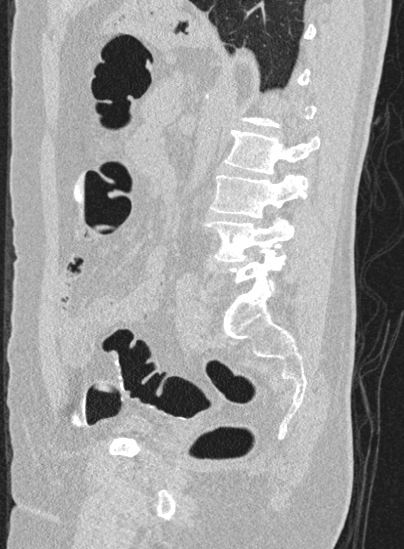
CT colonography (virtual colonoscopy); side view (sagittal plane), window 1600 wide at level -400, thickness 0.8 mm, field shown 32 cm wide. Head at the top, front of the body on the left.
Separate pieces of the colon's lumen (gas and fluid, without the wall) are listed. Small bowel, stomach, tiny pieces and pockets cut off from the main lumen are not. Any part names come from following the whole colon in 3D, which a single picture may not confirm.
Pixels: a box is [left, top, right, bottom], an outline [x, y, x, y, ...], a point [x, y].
Patient prone: fluid settles along the anterior wall.
The plane lies 3 cm left of the midline. Colon lumen: 6 pieces.
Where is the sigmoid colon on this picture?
[82, 386, 120, 423], 2.1 cm wide, fluid fills about 10%, contrast-tagged, about 340 HU, up to 5 mm deep, fluid at [82, 394, 88, 419]; outline [119, 330, 132, 334, 129, 349, 139, 340, 147, 347, 149, 355, 144, 363, 152, 363, 153, 369, 140, 380, 141, 385, 156, 373, 159, 376, 164, 373, 154, 390, 159, 397, 167, 379, 178, 377, 195, 386, 209, 405, 185, 417, 165, 412, 154, 404, 142, 402, 138, 396, 131, 396, 131, 391, 125, 388, 118, 351, 103, 347, 104, 341], 2.8 cm wide, gas-filled; some tagged residue lies along the wall.
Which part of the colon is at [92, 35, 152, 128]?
Left colic (splenic) flexure running into the transverse colon, 3.3 cm wide, gas-filled, no fluid.
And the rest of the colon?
Transverse colon, [74, 162, 130, 226], 2.6 cm wide, about 15% fluid, tagged (260 HU), up to 10 mm deep, fluid at [74, 173, 86, 217].
Rectum, [190, 427, 252, 458], 2.3 cm wide, gas-filled, no fluid.
Upper rectum or lowest sigmoid colon, outline [214, 361, 226, 367, 234, 377, 241, 377, 248, 381, 249, 384, 250, 383, 253, 388, 253, 393, 246, 402, 241, 403, 231, 401, 215, 385, 208, 375, 206, 368, 210, 362], 2.0 cm wide, gas-filled, no fluid.